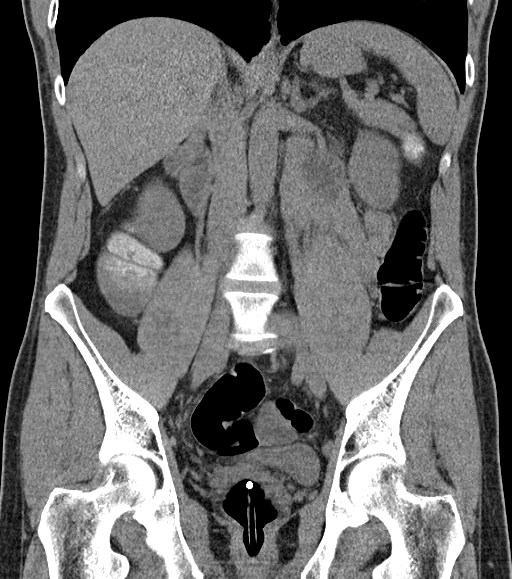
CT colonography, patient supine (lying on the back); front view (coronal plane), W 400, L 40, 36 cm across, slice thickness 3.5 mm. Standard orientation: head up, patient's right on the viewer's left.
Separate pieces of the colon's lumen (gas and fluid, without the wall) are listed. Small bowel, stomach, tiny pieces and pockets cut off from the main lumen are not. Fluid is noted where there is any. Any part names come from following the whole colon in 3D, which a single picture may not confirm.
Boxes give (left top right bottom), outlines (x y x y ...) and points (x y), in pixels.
The open lumen of the colon shows in 9 places.
1. Ascending colon near the cecum, on the patient's right: (98 232 165 324); 4.3 cm wide; fluid-filled, almost no gas, untagged (90 HU).
2. Sigmoid colon, near the midline: outline (239 366 249 366 259 374 263 394 254 405 246 410 240 409 237 415 220 421 223 434 229 429 230 431 227 441 219 446 204 444 193 429 193 415 216 383 226 375 232 379 239 376); 2.5 cm wide.
3. Rectum, near the midline: (232 482 245 525); 0.8 cm wide.
4. Rectum, near the midline: outline (253 483 261 497 259 515 260 516 262 513 263 515 267 512 266 513 269 516 273 516 271 519 266 521 260 528 262 538 260 546 256 552 258 545 257 524 259 522 257 518 257 508 255 504 255 499 252 497 252 491 254 490); 0.6 cm wide.
5. Sigmoid colon, near the midline: (279 400 292 416); 0.8 cm wide.
6. Sigmoid colon, on the patient's left: (293 411 310 430); 1.2 cm wide.
7. Descending colon, on the patient's left: outline (412 214 417 214 422 222 415 224 414 227 423 230 424 233 424 239 417 239 423 245 421 253 411 255 420 262 420 278 409 278 405 281 390 279 380 281 379 271 385 263 404 221); 2.2 cm wide.
8. Sigmoid-descending junction, on the patient's left: (382 288 418 319); 1.9 cm wide.
9. Descending colon, on the patient's left: (405 131 423 162); 1.2 cm wide; filled with fluid, about 140 HU.